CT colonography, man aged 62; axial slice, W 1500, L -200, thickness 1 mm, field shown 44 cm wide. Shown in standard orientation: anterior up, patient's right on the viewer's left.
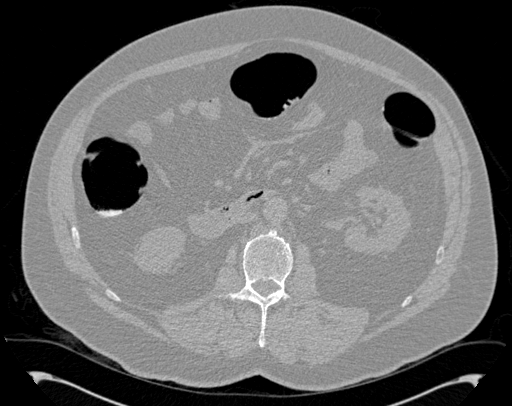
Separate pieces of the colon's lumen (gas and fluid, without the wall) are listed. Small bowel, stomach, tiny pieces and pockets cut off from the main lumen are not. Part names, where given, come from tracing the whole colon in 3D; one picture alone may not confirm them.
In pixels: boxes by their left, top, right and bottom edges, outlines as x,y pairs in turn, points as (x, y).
Position: supine (lying on the back), as the fluid layers on the back side.
The slice lies about 8 cm above the iliac crests. Colon lumen: 3 pieces.
1. Ascending colon, on the patient's right: (l=82, t=138, r=147, b=215); 4.7 cm wide; about 5% fluid, tagged bright, near 340 HU, up to 7 mm deep, fluid at (l=97, t=208, r=123, b=215).
2. Transverse colon, near the midline: (l=231, t=53, r=315, b=116); 4.4 cm wide; gas-filled, no fluid.
3. Descending colon, on the patient's left: (l=384, t=93, r=434, b=145); 3.0 cm wide; gas-filled, no fluid.
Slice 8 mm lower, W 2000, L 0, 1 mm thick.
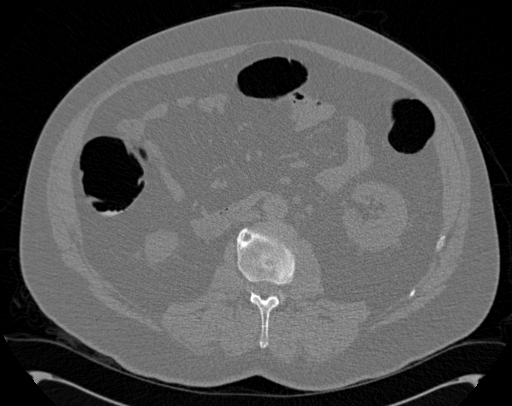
3 separate pieces of colon lumen.
1. Ascending colon, on the patient's right: (l=80, t=137, r=142, b=215); 4.6 cm wide; a little fluid, contrast-tagged, about 280 HU, up to 6 mm deep, fluid at (l=101, t=209, r=120, b=215).
2. Transverse colon, near the midline: (l=238, t=57, r=306, b=97); 3.3 cm wide; filled with gas.
3. Descending colon, on the patient's left: (l=388, t=99, r=433, b=152); 3.4 cm wide; no fluid.
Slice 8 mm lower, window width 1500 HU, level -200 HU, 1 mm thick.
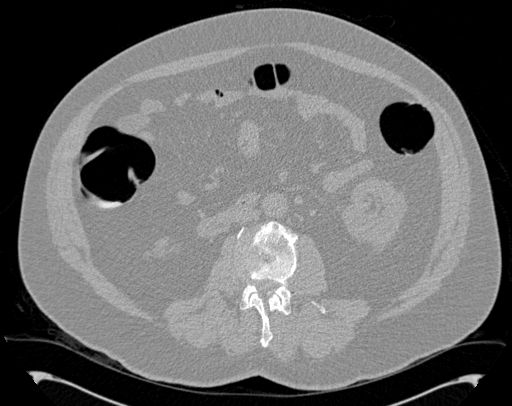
Colon lumen: 4 pieces.
1. Ascending colon near the cecum, on the patient's right: outline (105,126,143,141,154,157,153,168,144,180,136,175,132,166,127,167,127,179,135,189,122,204,111,207,101,206,98,202,101,197,90,191,81,179,83,167,109,148,106,145,89,153,82,151,90,134); 3.6 cm wide; fluid fills about 5%, contrast-tagged, about 330 HU, up to 9 mm deep, fluid at (l=98, t=198, r=123, b=207).
2. Transverse colon, near the midline: (l=254, t=65, r=274, b=89); 1.6 cm wide; no fluid.
3. Transverse colon, near the midline: (l=276, t=65, r=288, b=83); 1.0 cm wide; no fluid.
4. Descending colon, on the patient's left: (l=380, t=103, r=433, b=153); 3.7 cm wide; no fluid.